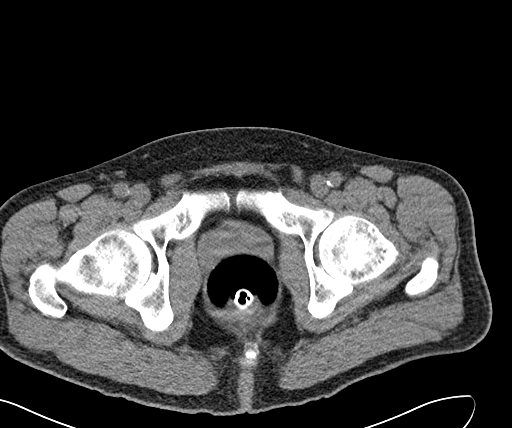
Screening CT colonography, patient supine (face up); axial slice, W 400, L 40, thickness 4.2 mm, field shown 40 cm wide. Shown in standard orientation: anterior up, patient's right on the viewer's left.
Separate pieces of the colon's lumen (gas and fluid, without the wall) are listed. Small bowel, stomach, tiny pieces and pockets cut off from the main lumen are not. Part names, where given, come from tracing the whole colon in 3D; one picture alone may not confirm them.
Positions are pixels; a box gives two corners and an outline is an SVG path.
Level: about 16 cm below the top of the iliac crests. The open lumen of the colon shows in one place.
Rectum, near the midline, at x1=210 y1=259 x2=274 y2=298: 2.2 cm wide, gas, with bright residue at its wall.
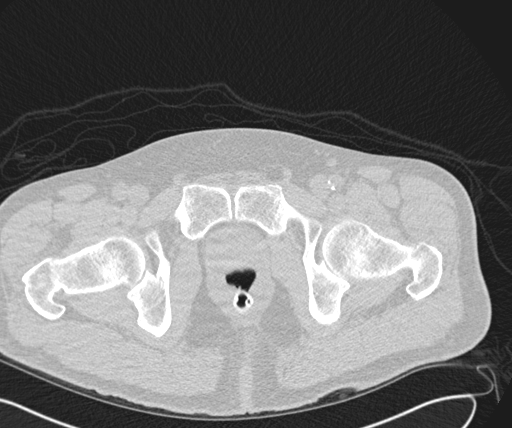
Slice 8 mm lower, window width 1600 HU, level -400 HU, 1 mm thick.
One piece of colon lumen.
Rectum, near the midline, at outline M247 271L254 273V277L247 290L245 288H242L240 284L237 287L234 283L227 281L226 277L228 275H232L234 273H243Z: 1.1 cm wide, gas only.